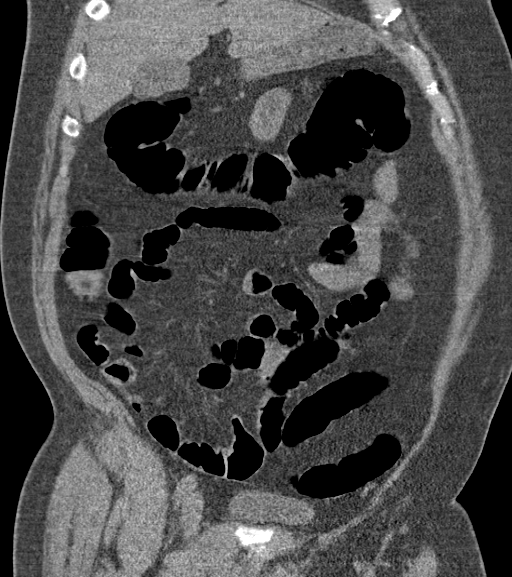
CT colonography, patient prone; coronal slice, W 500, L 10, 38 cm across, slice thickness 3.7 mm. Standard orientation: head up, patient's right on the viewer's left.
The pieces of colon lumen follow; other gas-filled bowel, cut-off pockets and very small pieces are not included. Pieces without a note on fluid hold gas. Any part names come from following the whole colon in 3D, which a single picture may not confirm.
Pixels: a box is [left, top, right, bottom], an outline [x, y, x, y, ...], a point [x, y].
The open lumen of the colon shows in 11 places.
Cecum, on the patient's right, at [61, 228, 106, 269]: 2.4 cm wide. Cecum-ascending junction, on the patient's right, at [75, 216, 93, 224]: 0.7 cm wide. Transverse colon, on the patient's right, at [106, 103, 183, 189]: 2.9 cm wide. Transverse colon, on the patient's right, at [170, 100, 186, 110]: 0.6 cm wide. Transverse colon, on the patient's right, at [184, 169, 202, 187]: 0.9 cm wide. Transverse colon, near the midline, at outline [233, 157, 244, 159, 241, 169, 239, 172, 233, 175, 227, 183, 221, 184, 217, 179, 220, 166]: 1.2 cm wide. Transverse colon, near the midline, at [254, 157, 289, 197]: 2.4 cm wide. Sigmoid colon, on the patient's left, at outline [322, 344, 335, 345, 336, 349, 332, 359, 326, 360, 304, 378, 297, 378, 292, 386, 278, 387, 275, 385, 275, 377, 280, 368, 287, 363, 293, 354, 304, 348]: 1.9 cm wide. Sigmoid colon, on the patient's left, at outline [350, 376, 368, 376, 376, 381, 376, 388, 339, 416, 330, 418, 320, 431, 292, 443, 284, 438, 287, 422, 302, 402, 323, 388]: 2.5 cm wide. Transverse colon, on the patient's left, at outline [357, 71, 372, 73, 371, 79, 376, 82, 377, 77, 387, 79, 400, 90, 406, 124, 404, 138, 390, 148, 379, 146, 374, 139, 378, 126, 370, 131, 364, 118, 357, 116, 352, 123, 370, 139, 367, 147, 360, 147, 364, 155, 354, 161, 347, 158, 347, 164, 335, 163, 330, 172, 302, 172, 290, 155, 292, 143, 309, 134, 308, 123, 329, 86, 337, 79, 342, 80, 346, 73]: 3.7 cm wide. Sigmoid colon, on the patient's left, at outline [383, 437, 392, 439, 398, 448, 399, 453, 389, 467, 354, 488, 335, 495, 314, 496, 300, 491, 299, 484, 306, 472, 317, 467, 333, 466, 337, 469, 344, 459, 363, 454]: 2.2 cm wide.